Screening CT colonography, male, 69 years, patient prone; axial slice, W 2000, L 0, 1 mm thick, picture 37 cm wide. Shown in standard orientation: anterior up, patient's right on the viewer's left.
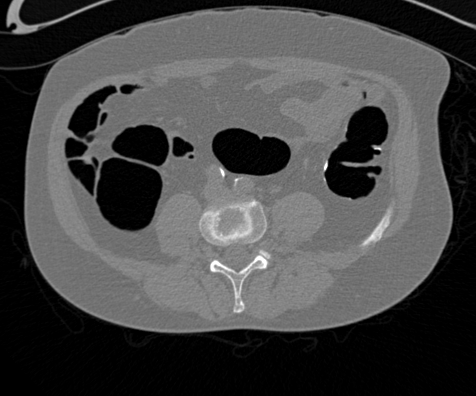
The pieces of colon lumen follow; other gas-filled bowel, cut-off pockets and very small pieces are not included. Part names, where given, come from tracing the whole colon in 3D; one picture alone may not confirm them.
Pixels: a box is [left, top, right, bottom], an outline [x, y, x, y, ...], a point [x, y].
Height: at the top of the iliac crests. Colon lumen: 4 pieces.
Loop of colon, on the patient's right, at [97, 158, 161, 229]: 4.7 cm wide, gas-filled, no fluid. Loop of colon, on the patient's right, at [112, 125, 168, 165]: 2.8 cm wide, filled with gas. Loop of colon, near the midline, at [212, 129, 289, 174]: 3.3 cm wide, gas only. Loop of colon, on the patient's left, at outline [364, 107, 378, 108, 384, 115, 387, 128, 385, 138, 379, 144, 370, 145, 379, 153, 373, 153, 366, 161, 339, 162, 346, 167, 380, 168, 378, 173, 368, 171, 365, 174, 374, 179, 372, 188, 365, 195, 352, 198, 333, 191, 325, 172, 331, 154, 348, 140, 346, 134, 352, 116]: 2.9 cm wide, gas, with bright residue at its wall.
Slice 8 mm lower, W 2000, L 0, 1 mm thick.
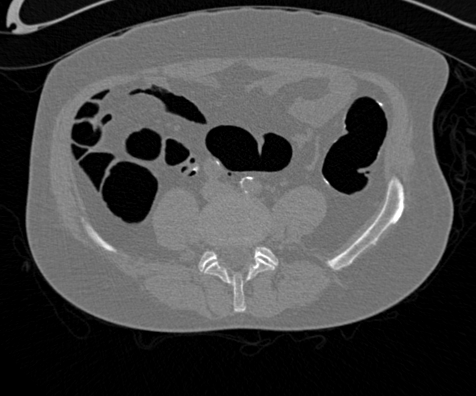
Colon lumen: 4 pieces.
Loop of colon, on the patient's right, at [102, 162, 156, 222]: 3.9 cm wide, gas only. Loop of colon, on the patient's right, at [126, 129, 160, 159]: 2.2 cm wide, gas only. Loop of colon, near the midline, at [206, 126, 291, 170]: 3.1 cm wide, no fluid. Loop of colon, on the patient's left, at outline [363, 97, 372, 99, 382, 110, 386, 129, 375, 158, 368, 165, 356, 169, 367, 179, 365, 184, 359, 190, 346, 193, 335, 188, 322, 169, 333, 144, 349, 132, 345, 121, 349, 109]: 3.0 cm wide, gas-filled; some tagged residue lies along the wall.
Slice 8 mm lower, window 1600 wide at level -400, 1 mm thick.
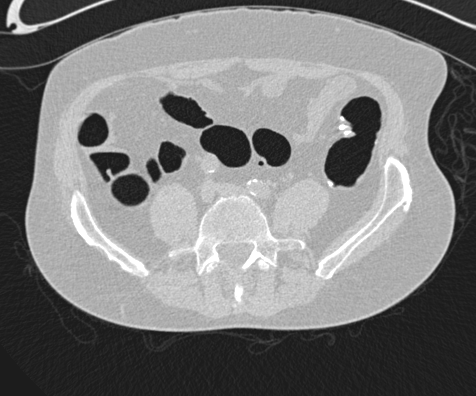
Colon lumen: 4 pieces.
Loop of colon, on the patient's right, at [112, 175, 148, 204]: 2.3 cm wide, gas only. Loop of colon, near the midline, at [200, 126, 250, 166]: 2.7 cm wide, gas-filled, no fluid. Loop of colon, on the patient's left, at [253, 129, 290, 165]: 2.2 cm wide, gas only. Loop of colon, on the patient's left, at outline [360, 97, 368, 97, 377, 103, 380, 112, 379, 127, 374, 134, 370, 156, 363, 171, 350, 185, 335, 184, 325, 171, 326, 159, 336, 142, 357, 134, 352, 129, 351, 122, 341, 113, 351, 100]: 3.1 cm wide, gas-filled; some tagged residue lies along the wall.